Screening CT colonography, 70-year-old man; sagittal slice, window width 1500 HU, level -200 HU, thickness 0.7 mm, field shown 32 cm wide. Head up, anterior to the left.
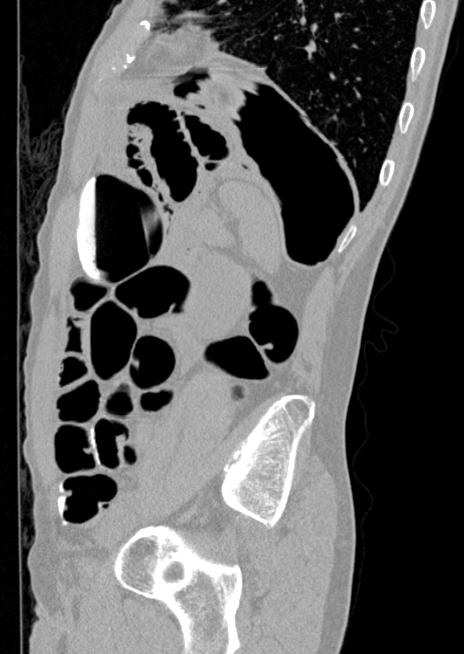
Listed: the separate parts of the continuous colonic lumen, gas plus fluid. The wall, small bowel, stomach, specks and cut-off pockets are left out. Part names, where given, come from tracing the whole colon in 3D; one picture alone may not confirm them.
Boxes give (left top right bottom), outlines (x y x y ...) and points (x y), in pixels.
Position: prone, as the fluid layers on the front side.
The plane lies 7 cm left of the midline. The open lumen of the colon shows in 3 places.
| Part | Place | Width | Content |
| --- | --- | --- | --- |
| sigmoid colon | (58 475 116 522) | 2.7 cm | fluid fills about 10%, contrast-tagged, about 600 HU, up to 8 mm deep, fluid at (58 484 68 516) |
| transverse colon | (76 175 151 281) | 4.5 cm | 25% of it is fluid, contrast-tagged, about 620 HU, up to 16 mm deep, fluid at (76 177 99 277) |
| transverse colon | (149 225 161 254) | 0.8 cm | no fluid |